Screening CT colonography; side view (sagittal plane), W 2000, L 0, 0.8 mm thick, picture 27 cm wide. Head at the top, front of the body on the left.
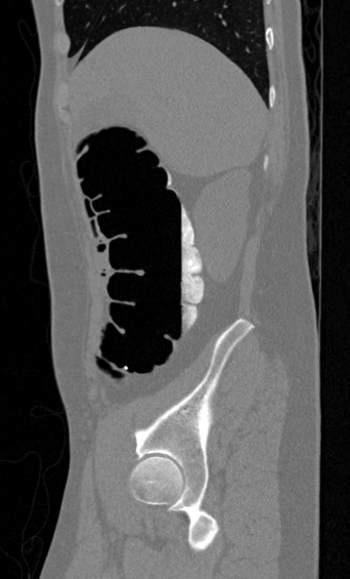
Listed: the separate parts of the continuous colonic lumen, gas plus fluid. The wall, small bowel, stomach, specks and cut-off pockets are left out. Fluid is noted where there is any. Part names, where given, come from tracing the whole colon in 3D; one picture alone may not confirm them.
Positions are pixels; a box gives two corners and an outline is an SVG path.
Position: supine (lying on the back), as the fluid layers on the back side.
The plane lies 8 cm right of the midline. Colon lumen: 2 pieces.
Ascending colon near the cecum at outline M113 127L141 137L145 145L135 152H151L155 166L169 173L171 183L164 188L174 189L184 204L201 259L195 275L203 281L202 298L179 300L195 305L196 318L177 338L162 335L171 342L170 353L146 372L119 367L101 349L109 323L126 332L113 320L111 303L136 304L111 297L110 278L145 274L112 266L111 241L128 236L107 237L101 231L98 216L111 210L94 208L93 201L103 195H86L78 174L77 162L89 150L86 142L78 151L80 144Z: 5.2 cm wide, about 10% fluid, contrast-tagged, about 660 HU, up to 19 mm deep, fluid at x1=166 y1=175 x2=171 y2=184, x1=180 y1=203 x2=203 y2=299 and x1=180 y1=303 x2=197 y2=332. Cecum at x1=97 y1=357 x2=121 y2=377: 0.6 cm wide.